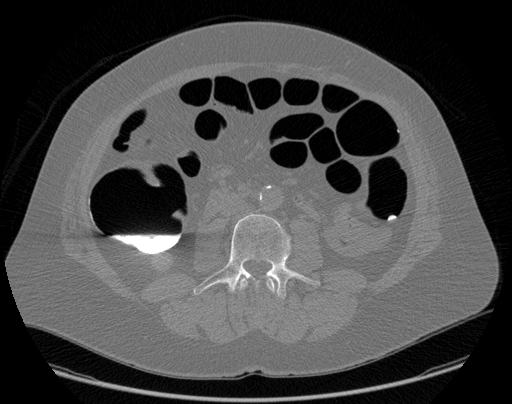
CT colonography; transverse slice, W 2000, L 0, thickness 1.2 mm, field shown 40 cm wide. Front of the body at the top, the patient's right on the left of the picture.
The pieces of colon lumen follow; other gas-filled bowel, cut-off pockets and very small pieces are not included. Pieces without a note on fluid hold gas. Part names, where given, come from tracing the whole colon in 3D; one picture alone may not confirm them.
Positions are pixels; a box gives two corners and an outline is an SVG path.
Position: supine, as the fluid layers on the back side.
Level: about 4 cm above the top of the iliac crests. Colon lumen: 3 pieces.
1. Ascending colon running into the cecum, on the patient's right: x1=91 y1=165 x2=185 y2=254; 5.0 cm wide; about 20% fluid, contrast-tagged, about 1790 HU, up to 22 mm deep, fluid at x1=112 y1=227 x2=181 y2=254.
2. Descending colon, on the patient's left: x1=336 y1=100 x2=398 y2=155; 4.1 cm wide.
3. Descending colon, on the patient's left: x1=367 y1=157 x2=406 y2=218; 2.8 cm wide; gas-filled; some tagged residue lies along the wall.